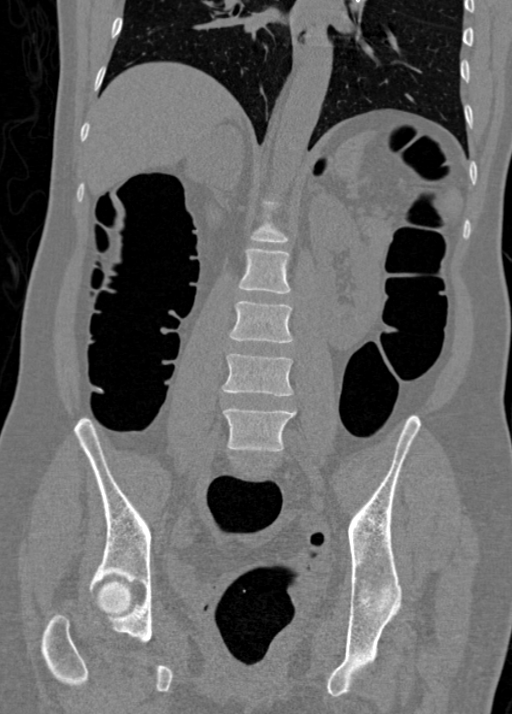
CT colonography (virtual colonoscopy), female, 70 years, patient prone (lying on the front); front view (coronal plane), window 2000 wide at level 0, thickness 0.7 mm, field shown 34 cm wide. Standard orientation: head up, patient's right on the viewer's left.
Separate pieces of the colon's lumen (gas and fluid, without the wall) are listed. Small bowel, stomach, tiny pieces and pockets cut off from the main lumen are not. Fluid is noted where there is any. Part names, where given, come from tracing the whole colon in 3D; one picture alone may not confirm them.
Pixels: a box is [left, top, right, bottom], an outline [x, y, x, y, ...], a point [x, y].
Colon lumen: 12 pieces.
1. Hepatic flexure running into the ascending colon, on the patient's right: [88, 173, 198, 430]; 4.7 cm wide.
2. Transverse colon near the hepatic flexure, on the patient's right: [92, 269, 102, 288]; 0.6 cm wide.
3. Hepatic flexure, on the patient's right: [96, 193, 114, 225]; 1.3 cm wide.
4. Hepatic flexure, on the patient's right: [96, 225, 107, 251]; 0.8 cm wide.
5. Sigmoid colon, near the midline: [207, 476, 281, 531]; 3.4 cm wide.
6. Rectum, near the midline: [216, 567, 293, 664]; 4.4 cm wide.
7. Descending colon near the sigmoid colon, on the patient's left: [339, 342, 398, 436]; 3.6 cm wide.
8. Descending colon, on the patient's left: [381, 276, 446, 379]; 3.6 cm wide.
9. Descending colon, on the patient's left: [385, 228, 444, 274]; 2.9 cm wide.
10. Splenic flexure, on the patient's left: [391, 128, 414, 150]; 1.0 cm wide.
11. Splenic flexure, on the patient's left: outline [424, 136, 434, 142, 443, 155, 444, 160, 440, 166, 445, 166, 446, 172, 438, 178, 428, 178, 421, 175, 413, 166, 406, 162, 403, 157, 406, 149]; 2.1 cm wide.
12. Descending colon, on the patient's left: [409, 197, 439, 227]; 1.6 cm wide.